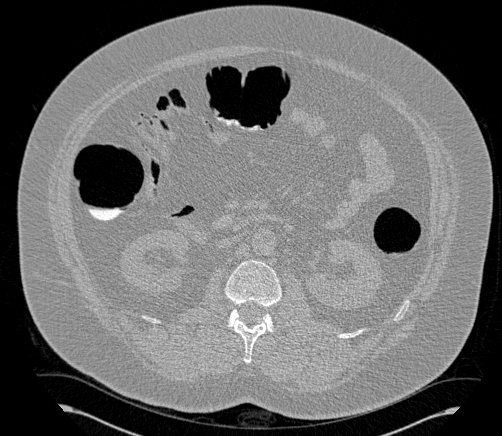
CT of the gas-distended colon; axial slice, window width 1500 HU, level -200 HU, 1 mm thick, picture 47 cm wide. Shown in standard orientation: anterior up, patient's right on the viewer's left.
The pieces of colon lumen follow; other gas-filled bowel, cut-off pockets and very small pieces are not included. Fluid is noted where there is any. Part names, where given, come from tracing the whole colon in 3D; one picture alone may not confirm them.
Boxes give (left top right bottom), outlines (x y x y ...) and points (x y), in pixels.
Position: supine (face up), as the fluid layers on the back side.
Level: about 9 cm above the iliac crests. The open lumen of the colon shows in 3 places.
1. Ascending colon, on the patient's right: (74 145 143 220); 5.4 cm wide; fluid fills about 10%, tagged (510 HU), up to 16 mm deep, fluid at (87 204 121 220).
2. Transverse colon, near the midline: (206 66 289 129); 3.9 cm wide; under 5% fluid, tagged (320 HU), up to 8 mm deep, fluid at (219 116 237 123).
3. Descending colon, on the patient's left: (374 208 419 252); 3.8 cm wide.